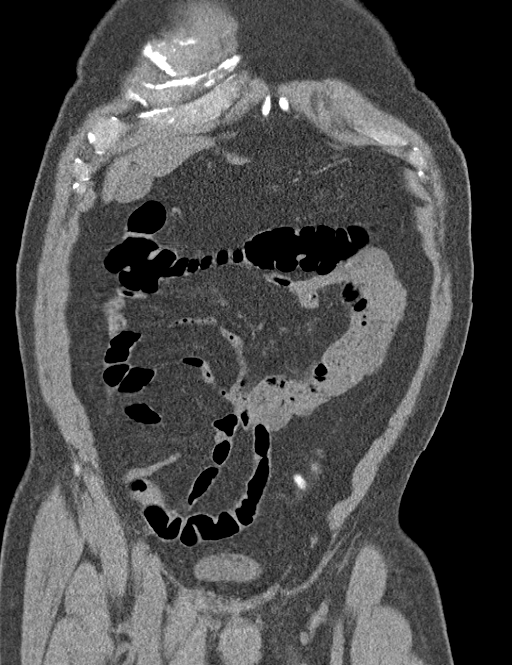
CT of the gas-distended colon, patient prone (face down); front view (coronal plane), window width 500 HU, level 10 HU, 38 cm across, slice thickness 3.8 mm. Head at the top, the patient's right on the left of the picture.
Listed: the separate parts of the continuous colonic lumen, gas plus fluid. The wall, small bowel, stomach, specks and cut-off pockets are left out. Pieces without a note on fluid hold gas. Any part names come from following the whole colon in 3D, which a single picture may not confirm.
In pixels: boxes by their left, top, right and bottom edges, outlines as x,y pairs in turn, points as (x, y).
The open lumen of the colon shows in 5 places.
1. Transverse colon near the right colic (hepatic) flexure, on the patient's right: outline (128,239,143,239,152,244,146,245,151,246,151,249,143,257,145,262,152,262,162,251,174,255,165,268,164,274,157,277,153,291,145,291,141,285,138,288,132,288,122,283,120,275,122,272,131,273,133,270,131,264,123,264,116,270,109,269,106,265,112,251,124,245); 1.8 cm wide.
2. Transverse colon running into the right colic (hepatic) flexure, on the patient's right: (l=129, t=201, r=164, b=232); 2.1 cm wide.
3. Transverse colon, on the patient's right: (l=167, t=259, r=186, b=275); 0.5 cm wide.
4. Transverse colon, on the patient's left: (l=246, t=227, r=354, b=272); 2.3 cm wide.
5. Transverse colon, on the patient's left: (l=349, t=228, r=364, b=246); 0.8 cm wide.